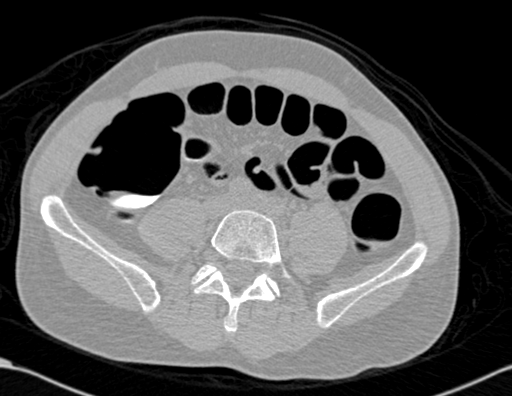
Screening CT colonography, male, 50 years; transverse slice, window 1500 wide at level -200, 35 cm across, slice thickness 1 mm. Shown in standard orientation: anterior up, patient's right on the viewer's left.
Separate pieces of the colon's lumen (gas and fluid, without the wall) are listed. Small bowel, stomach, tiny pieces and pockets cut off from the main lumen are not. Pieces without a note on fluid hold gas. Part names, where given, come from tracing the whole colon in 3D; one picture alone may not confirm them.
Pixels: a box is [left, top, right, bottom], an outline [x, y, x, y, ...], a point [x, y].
Position: supine, as the fluid layers on the posterior side.
Level: about 2 cm below the top of the iliac crests. The open lumen of the colon shows in 2 places.
| Part | Side | Place | Width | Content |
| --- | --- | --- | --- | --- |
| cecum near the ascending colon | on the patient's right | outline [163, 93, 177, 96, 184, 111, 182, 121, 170, 127, 180, 137, 178, 169, 158, 197, 145, 206, 127, 208, 122, 206, 122, 196, 132, 195, 132, 191, 110, 189, 100, 195, 98, 185, 83, 184, 78, 169, 85, 155, 101, 153, 101, 145, 92, 146, 100, 133, 132, 101] | 5.2 cm | 5% of it is fluid, contrast-tagged, about 920 HU, up to 11 mm deep, fluid at [122, 193, 158, 208] |
| sigmoid-descending junction | on the patient's left | [352, 194, 400, 239] | 3.0 cm | gas |